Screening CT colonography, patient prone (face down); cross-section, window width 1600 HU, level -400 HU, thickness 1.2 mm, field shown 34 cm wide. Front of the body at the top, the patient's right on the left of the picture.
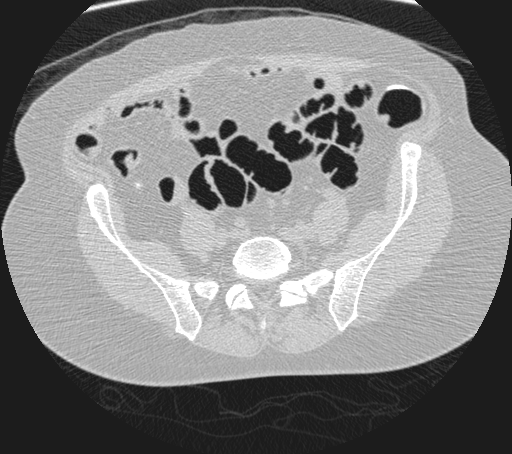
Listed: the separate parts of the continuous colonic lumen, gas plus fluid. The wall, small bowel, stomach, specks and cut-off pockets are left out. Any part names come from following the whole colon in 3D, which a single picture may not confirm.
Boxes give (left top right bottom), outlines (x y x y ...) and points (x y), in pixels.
Height: about 3 cm below the iliac crests. One piece of colon lumen.
1. Colon, on the patient's left: (379 90 420 126); 2.1 cm wide; gas-filled; some tagged residue lies along the wall.